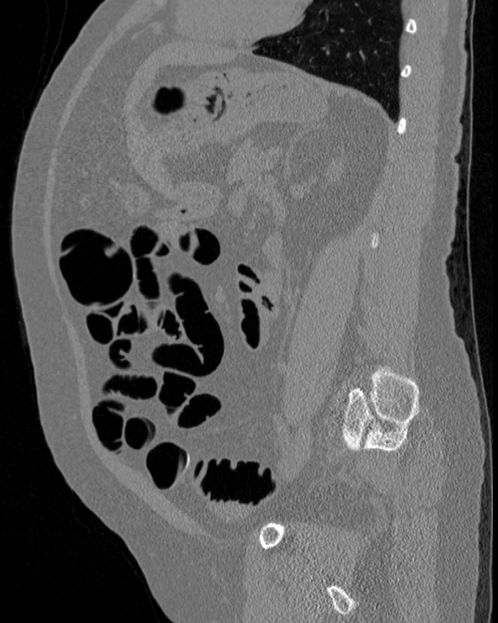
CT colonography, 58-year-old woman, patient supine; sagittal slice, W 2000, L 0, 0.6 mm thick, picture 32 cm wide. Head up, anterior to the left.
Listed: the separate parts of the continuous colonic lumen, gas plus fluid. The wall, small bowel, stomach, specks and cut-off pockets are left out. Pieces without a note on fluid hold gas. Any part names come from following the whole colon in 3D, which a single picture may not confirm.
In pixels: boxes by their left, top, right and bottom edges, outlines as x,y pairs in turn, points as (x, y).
The plane lies 4 cm left of the midline. 4 separate pieces of colon lumen.
1. Loop of colon: (l=60, t=229, r=131, b=304); 3.2 cm wide.
2. Loop of colon: (l=147, t=443, r=185, b=488); 2.0 cm wide.
3. Loop of colon: (l=155, t=88, r=182, b=112); 1.4 cm wide.
4. Loop of colon: (l=201, t=459, r=274, b=504); 2.2 cm wide.